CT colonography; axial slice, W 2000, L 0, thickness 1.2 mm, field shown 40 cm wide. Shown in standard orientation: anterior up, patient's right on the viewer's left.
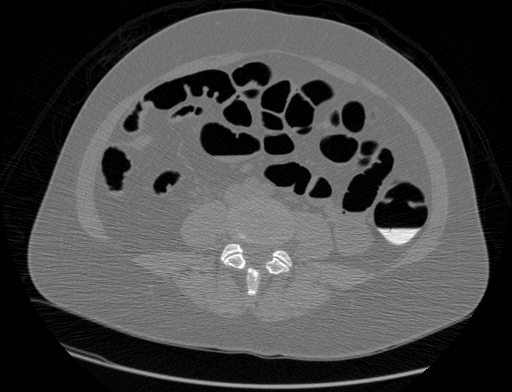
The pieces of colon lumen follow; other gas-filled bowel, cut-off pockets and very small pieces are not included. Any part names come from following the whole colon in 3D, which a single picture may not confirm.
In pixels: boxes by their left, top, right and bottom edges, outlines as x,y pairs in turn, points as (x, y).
The fluid lies against the back wall of the bowel, so the patient is supine (face up).
Level: about 1 cm above the top of the iliac crests. 2 separate pieces of colon lumen.
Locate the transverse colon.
On the patient's left, (l=342, t=102, r=364, b=131), 1.7 cm wide, no fluid.
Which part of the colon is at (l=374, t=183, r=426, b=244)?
Descending colon near the sigmoid colon, 3.0 cm wide, fluid fills about 25%, contrast-tagged, about 750 HU, up to 15 mm deep, fluid at (l=378, t=226, r=420, b=244).
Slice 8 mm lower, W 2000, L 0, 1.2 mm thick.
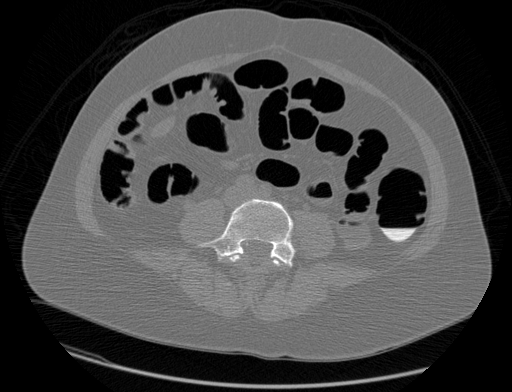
The open lumen of the colon shows in one place.
1. Descending colon near the sigmoid colon, on the patient's left: (l=377, t=169, r=426, b=240); 3.0 cm wide; 15% of it is fluid, tagged bright, near 720 HU, up to 12 mm deep, fluid at (l=381, t=226, r=415, b=240).
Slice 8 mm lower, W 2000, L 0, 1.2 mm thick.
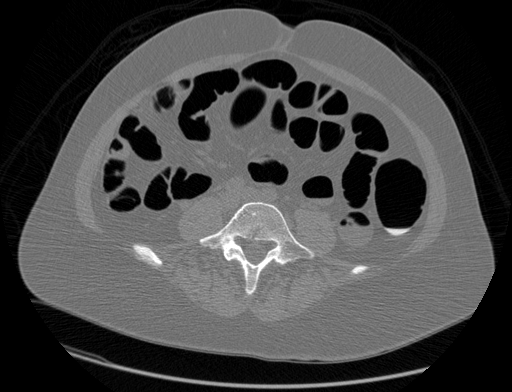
2 separate pieces of colon lumen.
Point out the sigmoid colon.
Near the midline, (l=231, t=89, r=264, b=124), 2.0 cm wide, gas-filled, no fluid.
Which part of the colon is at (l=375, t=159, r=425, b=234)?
Sigmoid-descending junction, 3.9 cm wide, fluid fills about 5%, tagged (680 HU), up to 7 mm deep, fluid at (l=386, t=226, r=408, b=234).